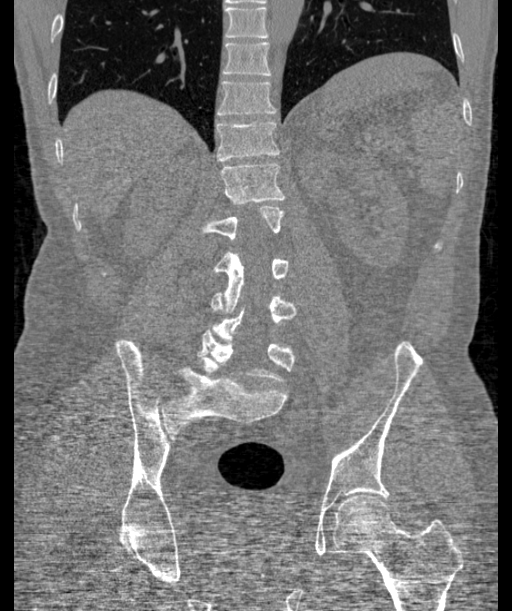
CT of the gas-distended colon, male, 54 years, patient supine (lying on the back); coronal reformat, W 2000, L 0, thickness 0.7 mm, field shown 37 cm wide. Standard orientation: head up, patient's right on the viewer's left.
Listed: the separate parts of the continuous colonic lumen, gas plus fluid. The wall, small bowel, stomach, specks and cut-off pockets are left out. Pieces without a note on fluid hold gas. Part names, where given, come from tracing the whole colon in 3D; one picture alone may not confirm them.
Boxes give (left top right bottom), outlines (x y x y ...) and points (x y), in pixels.
The open lumen of the colon shows in one place.
1. Upper rectum or lowest sigmoid colon, near the midline: (219 443 283 489); 3.3 cm wide.